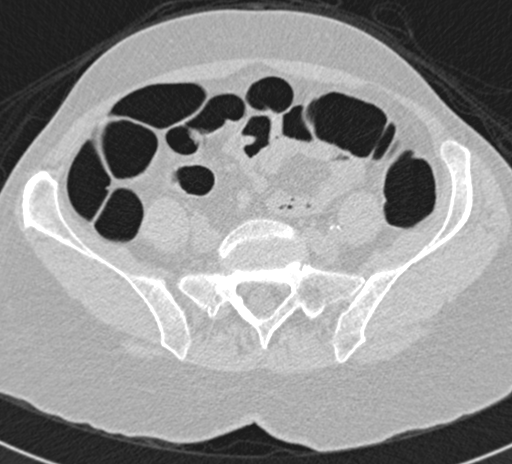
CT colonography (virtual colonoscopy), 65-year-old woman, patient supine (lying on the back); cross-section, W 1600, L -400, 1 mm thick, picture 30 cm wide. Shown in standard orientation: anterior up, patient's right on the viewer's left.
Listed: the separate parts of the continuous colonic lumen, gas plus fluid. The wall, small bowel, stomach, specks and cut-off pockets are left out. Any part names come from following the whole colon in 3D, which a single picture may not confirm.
In pixels: boxes by their left, top, right and bottom edges, outlines as x,y pairs in turn, points as (x, y).
The slice lies about 4 cm below the iliac crests. 3 separate pieces of colon lumen.
1. Cecum, on the patient's right: (l=103, t=121, r=156, b=177); 2.8 cm wide; filled with gas.
2. Transverse colon, on the patient's left: outline (330,93,342,94,380,110,385,117,381,137,390,125,393,126,392,137,379,157,374,157,376,145,367,155,359,156,317,135,309,108,311,103); 2.9 cm wide; gas-filled, no fluid.
3. Sigmoid-descending junction, on the patient's left: (l=384, t=152, r=434, b=226); 2.9 cm wide; no fluid.